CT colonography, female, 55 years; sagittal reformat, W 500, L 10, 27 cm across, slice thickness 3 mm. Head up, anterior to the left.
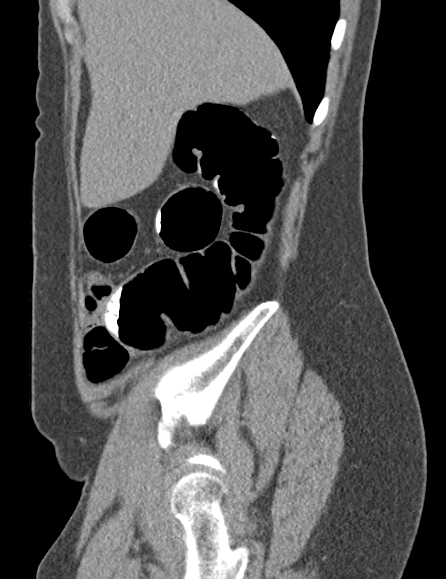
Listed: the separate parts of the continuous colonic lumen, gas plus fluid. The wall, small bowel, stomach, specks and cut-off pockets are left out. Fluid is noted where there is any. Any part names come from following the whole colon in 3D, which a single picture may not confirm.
In pixels: boxes by their left, top, right and bottom edges, outlines as x,y pairs in turn, points as (x, y).
Position: prone (face down), as the fluid layers on the anterior side.
The plane lies 9 cm right of the midline. Colon lumen: 6 pieces.
Transverse colon at (l=85, t=209, r=135, b=259): 2.9 cm wide. Cecum near the ascending colon at outline (217,243,228,249,234,290,228,308,220,309,214,321,206,322,200,329,180,329,161,310,158,318,164,327,162,338,148,347,126,342,109,329,105,315,119,286,125,289,153,265,168,260,184,288,192,294,193,284,188,275,191,263,182,260,193,255,203,259): 3.1 cm wide, 5% of it is fluid, tagged (600 HU), up to 12 mm deep, fluid at (l=105, t=288, r=124, b=335). Transverse colon at (l=156, t=193, r=220, b=250): 3.3 cm wide, fluid fills about 5%, tagged (560 HU), up to 5 mm deep, fluid at (l=156, t=213, r=163, b=231). Right colic (hepatic) flexure running into the ascending colon at outline (203,105,236,110,260,131,266,131,276,144,275,153,268,159,279,161,279,187,271,198,261,231,236,226,235,215,245,213,246,204,229,203,231,198,220,185,220,172,206,178,201,164,203,149,193,145,188,150,194,158,193,170,185,170,175,157,180,122,185,114,197,113): 3.6 cm wide. Ascending colon at (l=232, t=234, r=260, b=258): 1.2 cm wide. Cecum-ascending junction at (l=237, t=259, r=249, b=285): 0.7 cm wide.